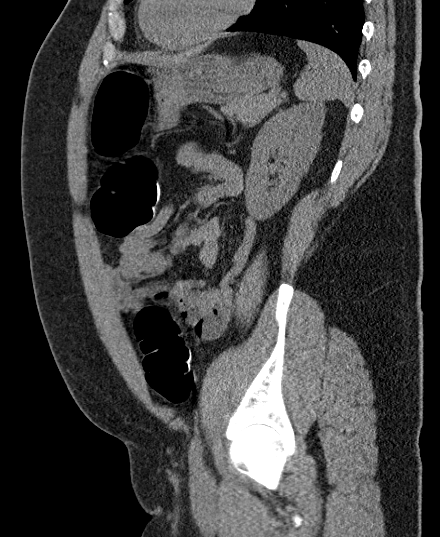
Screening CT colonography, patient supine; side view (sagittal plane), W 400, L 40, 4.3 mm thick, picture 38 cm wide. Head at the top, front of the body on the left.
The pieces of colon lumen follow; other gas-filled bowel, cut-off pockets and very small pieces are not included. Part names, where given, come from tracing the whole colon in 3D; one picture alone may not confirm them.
Pixels: a box is [left, top, right, bottom], an outline [x, y, x, y, ...], a point [x, y].
The plane lies 7 cm left of the midline. 3 separate pieces of colon lumen.
Transverse colon at [92, 160, 159, 235]: 3.4 cm wide, gas only. Transverse colon at [93, 73, 147, 153]: 4.3 cm wide, no fluid. Sigmoid-descending junction at outline [149, 308, 158, 309, 168, 317, 176, 329, 175, 335, 187, 350, 188, 355, 182, 360, 186, 368, 181, 371, 181, 375, 186, 377, 190, 374, 191, 383, 181, 400, 164, 395, 146, 378, 153, 370, 145, 369, 144, 359, 161, 350, 157, 346, 144, 352, 141, 343, 146, 338, 139, 339, 137, 336, 136, 319, 143, 310]: 2.7 cm wide, gas-filled; some tagged residue lies along the wall.